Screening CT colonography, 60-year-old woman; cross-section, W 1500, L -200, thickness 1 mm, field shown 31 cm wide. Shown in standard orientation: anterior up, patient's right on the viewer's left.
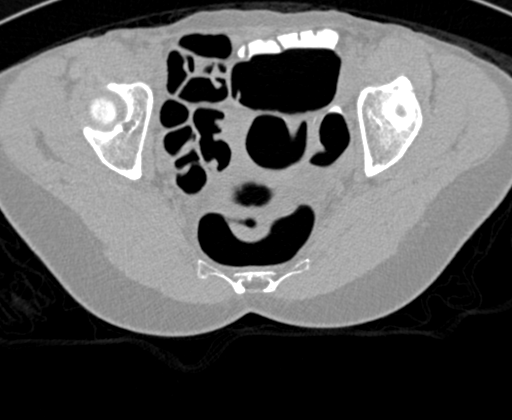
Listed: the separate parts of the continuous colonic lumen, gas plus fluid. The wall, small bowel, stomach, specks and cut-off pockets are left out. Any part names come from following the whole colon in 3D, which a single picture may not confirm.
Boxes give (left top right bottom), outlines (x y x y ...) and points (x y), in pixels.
Position: prone, as the fluid layers on the front side.
Height: about 10 cm below the iliac crests. The open lumen of the colon shows in 5 places.
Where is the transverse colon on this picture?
Near the midline, (232 30 339 112), 4.6 cm wide, fluid fills about 20%, tagged (710 HU), up to 16 mm deep, fluid at (252 30 334 55).
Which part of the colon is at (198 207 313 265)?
Sigmoid colon near the rectum, 2.0 cm wide, filled with gas.
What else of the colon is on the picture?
Rectum, near the midline, (238 186 268 204), 1.1 cm wide, gas-filled, no fluid.
Sigmoid colon, near the midline, (246 116 305 168), 2.6 cm wide, gas only.
Sigmoid colon, on the patient's left, outline (332 107 338 107 343 111 342 118 347 129 348 141 343 150 330 163 324 165 316 164 311 162 311 159 315 155 326 151 325 146 321 142 320 128 324 118 329 114 329 110), 1.7 cm wide, fluid fills about 5%, tagged (620 HU), up to 6 mm deep, fluid at (329 107 343 116).